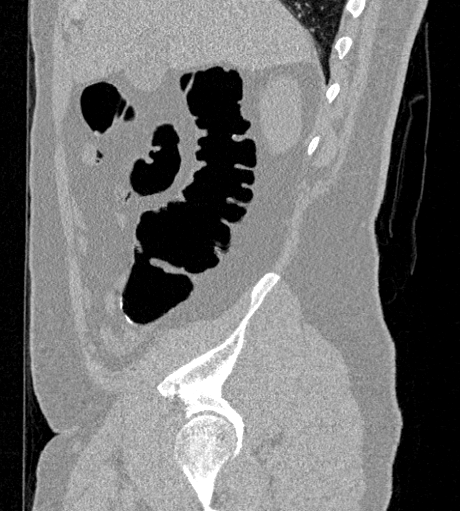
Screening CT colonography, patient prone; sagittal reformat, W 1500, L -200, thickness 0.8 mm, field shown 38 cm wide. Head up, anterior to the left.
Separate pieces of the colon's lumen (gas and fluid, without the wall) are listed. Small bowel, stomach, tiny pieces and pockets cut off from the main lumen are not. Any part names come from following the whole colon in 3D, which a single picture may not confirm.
In pixels: boxes by their left, top, right and bottom edges, outlines as x,y pairs in turn, points as (x, y).
The plane lies 10 cm right of the midline. Colon lumen: 5 pieces.
| Part | Place | Width | Content |
| --- | --- | --- | --- |
| transverse colon | (l=81, t=82, r=125, b=131) | 3.0 cm | gas only |
| stretch from the hepatic flexure to the cecum | outline (216,67,236,71,241,79,236,103,249,126,230,138,254,144,253,166,233,164,252,172,252,183,240,184,252,194,246,202,225,198,245,212,235,221,220,217,229,240,225,249,214,242,213,267,191,272,158,257,148,259,166,273,185,275,192,288,157,318,135,322,120,298,135,250,143,252,136,230,143,213,186,202,183,190,207,165,196,153,208,129,196,124,199,117,187,95,196,72) | 5.1 cm | gas-filled; some tagged residue lies along the wall |
| transverse colon | (l=125, t=107, r=133, b=119) | 0.6 cm | no fluid |
| transverse colon | outline (164,125,172,126,178,137,176,148,180,158,179,166,172,182,167,187,143,195,133,188,131,174,139,159,147,164,154,161,149,153,151,151,155,153,162,148,158,144,152,144,154,132) | 2.5 cm | gas-filled, no fluid |
| hepatic flexure | (l=180, t=73, r=191, b=89) | 0.6 cm | gas-filled, no fluid |